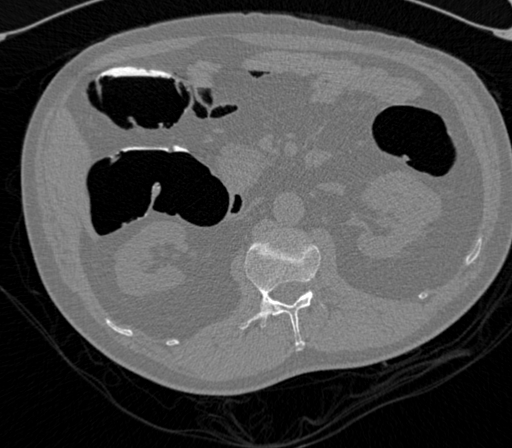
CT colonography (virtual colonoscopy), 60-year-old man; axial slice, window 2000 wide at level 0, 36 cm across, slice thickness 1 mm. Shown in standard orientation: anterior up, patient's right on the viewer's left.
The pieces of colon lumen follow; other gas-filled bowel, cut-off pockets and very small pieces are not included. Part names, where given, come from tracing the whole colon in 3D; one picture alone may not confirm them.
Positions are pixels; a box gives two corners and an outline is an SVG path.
Patient prone: fluid settles along the anterior wall.
Level: about 10 cm above the iliac crests. Colon lumen: 3 pieces.
1. Colonic loop, on the patient's right: x1=87 y1=146 x2=228 y2=234; 4.1 cm wide; about 5% fluid, contrast-tagged, about 520 HU, up to 5 mm deep, fluid at x1=123 y1=146 x2=187 y2=152.
2. Colonic loop, on the patient's right: x1=88 y1=67 x2=188 y2=128; 3.7 cm wide; fluid fills about 15%, contrast-tagged, about 870 HU, up to 9 mm deep, fluid at x1=101 y1=67 x2=171 y2=79.
3. Colonic loop, on the patient's left: x1=373 y1=106 x2=454 y2=175; 3.5 cm wide; filled with gas.